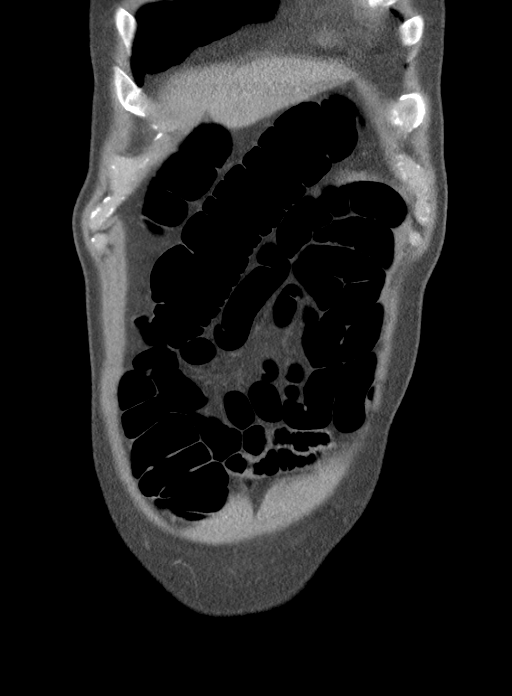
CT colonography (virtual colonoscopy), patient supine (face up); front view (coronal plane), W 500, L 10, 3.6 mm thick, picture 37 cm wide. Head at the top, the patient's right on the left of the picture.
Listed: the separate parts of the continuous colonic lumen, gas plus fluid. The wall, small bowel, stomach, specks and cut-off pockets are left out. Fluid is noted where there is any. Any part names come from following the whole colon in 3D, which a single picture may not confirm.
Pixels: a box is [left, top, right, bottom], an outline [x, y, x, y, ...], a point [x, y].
6 separate pieces of colon lumen.
1. Colonic loop, on the patient's right: [120, 373, 153, 407]; 1.9 cm wide.
2. Colonic loop, on the patient's right: outline [154, 398, 157, 398, 165, 405, 167, 411, 138, 433, 128, 435, 124, 425, 124, 414]; 1.6 cm wide.
3. Colonic loop, on the patient's right: outline [170, 414, 186, 417, 196, 433, 197, 439, 168, 451, 138, 473, 135, 469, 135, 443]; 2.3 cm wide.
4. Colonic loop, on the patient's right: outline [197, 444, 203, 446, 209, 458, 193, 464, 182, 473, 187, 476, 211, 463, 219, 464, 227, 479, 218, 506, 203, 510, 162, 504, 160, 501, 174, 498, 172, 495, 162, 495, 167, 484, 163, 484, 156, 495, 146, 494, 140, 482, 147, 473, 153, 471, 157, 464]; 2.8 cm wide.
5. Colonic loop, across the midline: outline [334, 100, 352, 109, 350, 150, 335, 160, 325, 151, 329, 166, 323, 174, 310, 185, 299, 181, 302, 194, 279, 208, 283, 213, 267, 233, 256, 234, 259, 240, 237, 280, 206, 324, 197, 323, 198, 334, 178, 346, 148, 339, 144, 326, 166, 304, 153, 298, 154, 267, 176, 246, 196, 253, 183, 240, 189, 220, 210, 215, 206, 201, 219, 198, 214, 192, 232, 169, 249, 168, 247, 154, 263, 149, 262, 135, 277, 130, 282, 115, 301, 104, 321, 110]; 4.4 cm wide.
6. Colonic loop, on the patient's right: outline [201, 129, 223, 133, 228, 141, 228, 151, 219, 165, 210, 164, 214, 176, 197, 197, 186, 198, 167, 187, 158, 187, 183, 201, 185, 206, 178, 222, 158, 222, 146, 213, 150, 191, 164, 168]; 3.1 cm wide.